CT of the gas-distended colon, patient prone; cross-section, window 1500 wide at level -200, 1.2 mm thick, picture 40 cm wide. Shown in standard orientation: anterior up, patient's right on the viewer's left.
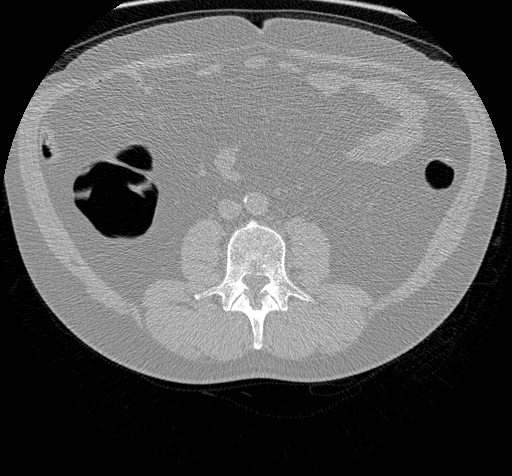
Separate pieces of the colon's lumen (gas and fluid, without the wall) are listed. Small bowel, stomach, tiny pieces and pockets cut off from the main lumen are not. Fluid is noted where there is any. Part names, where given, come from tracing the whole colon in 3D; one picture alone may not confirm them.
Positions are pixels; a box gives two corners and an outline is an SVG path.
Height: about 5 cm above the iliac crests. 3 separate pieces of colon lumen.
1. Ascending colon, on the patient's right: x1=74 y1=162 x2=157 y2=236; 3.9 cm wide.
2. Ascending colon, on the patient's right: outline M134 147H141L146 151V153L150 157L149 168L146 169L130 165L117 157L120 154L124 153L125 151L133 149Z; 1.5 cm wide.
3. Descending colon, on the patient's left: x1=426 y1=160 x2=453 y2=187; 1.8 cm wide.